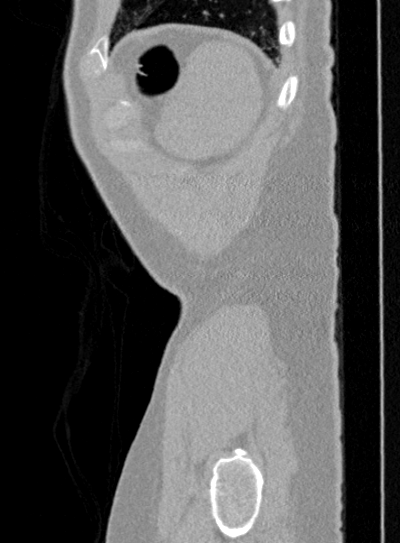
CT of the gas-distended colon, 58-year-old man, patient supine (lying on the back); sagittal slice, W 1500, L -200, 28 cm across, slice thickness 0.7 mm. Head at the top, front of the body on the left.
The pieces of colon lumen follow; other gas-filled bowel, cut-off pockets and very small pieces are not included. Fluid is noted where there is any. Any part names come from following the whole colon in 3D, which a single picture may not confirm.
Positions are pixels; a box gives two corners and an outline is an SVG path.
The plane lies 14 cm left of the midline. Colon lumen: one piece.
Descending colon running into the left colic (splenic) flexure at x1=137 y1=46 x2=177 y2=94: 2.2 cm wide.